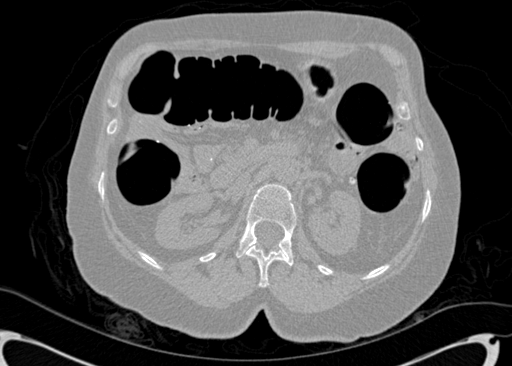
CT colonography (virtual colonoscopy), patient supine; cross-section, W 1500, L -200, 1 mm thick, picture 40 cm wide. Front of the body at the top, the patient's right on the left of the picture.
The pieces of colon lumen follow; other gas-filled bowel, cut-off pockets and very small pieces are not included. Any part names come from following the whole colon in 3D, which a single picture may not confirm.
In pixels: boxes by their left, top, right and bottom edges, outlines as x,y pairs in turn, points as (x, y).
Level: about 8 cm above the iliac crests. The open lumen of the colon shows in 4 places.
| Part | Side | Place | Width | Content |
| --- | --- | --- | --- | --- |
| colon | on the patient's right | (l=117, t=140, r=179, b=204) | 3.9 cm | gas only |
| colon | on the patient's right | (l=128, t=51, r=302, b=124) | 3.8 cm | no fluid |
| colon | on the patient's left | (l=337, t=83, r=391, b=144) | 3.9 cm | filled with gas |
| colon | on the patient's left | (l=357, t=153, r=408, b=211) | 3.6 cm | filled with gas |